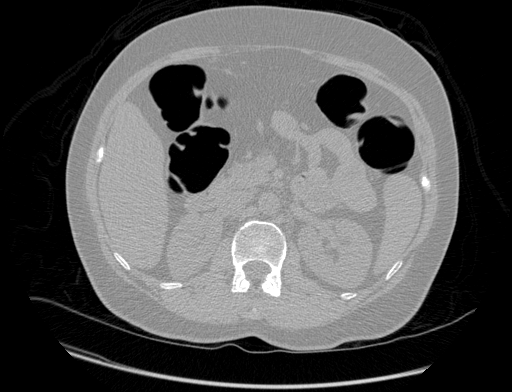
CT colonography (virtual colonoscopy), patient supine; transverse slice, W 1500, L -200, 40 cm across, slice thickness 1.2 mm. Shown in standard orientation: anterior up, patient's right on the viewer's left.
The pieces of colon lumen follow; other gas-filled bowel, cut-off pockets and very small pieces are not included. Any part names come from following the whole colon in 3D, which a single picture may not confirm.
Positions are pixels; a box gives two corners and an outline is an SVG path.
The slice lies about 11 cm above the top of the iliac crests. Colon lumen: 5 pieces.
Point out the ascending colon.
On the patient's right, x1=169 y1=126 x2=229 y2=192, 3.2 cm wide, no fluid; on the patient's right, x1=169 y1=178 x2=181 y2=191, 0.5 cm wide, filled with gas.
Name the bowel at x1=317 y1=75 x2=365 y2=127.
Transverse colon, 3.0 cm wide, no fluid.
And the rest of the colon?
Transverse colon running into the right colic (hepatic) flexure, on the patient's right, x1=150 y1=65 x2=204 y2=131, 3.2 cm wide, filled with gas.
Descending colon, on the patient's left, x1=358 y1=117 x2=413 y2=168, 3.3 cm wide, gas only.
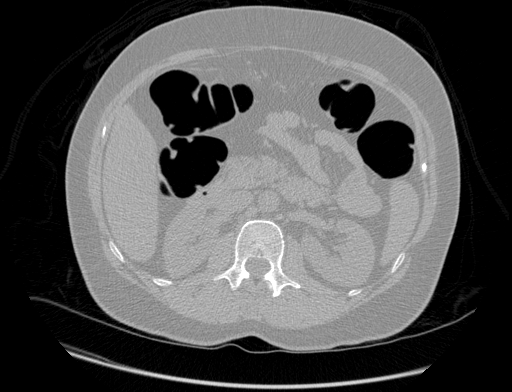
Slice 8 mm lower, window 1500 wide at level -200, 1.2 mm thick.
Colon lumen: 5 pieces.
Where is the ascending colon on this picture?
On the patient's right, x1=160 y1=136 x2=226 y2=197, 3.2 cm wide, filled with gas.
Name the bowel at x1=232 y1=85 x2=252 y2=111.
Transverse colon, 1.4 cm wide, no fluid.
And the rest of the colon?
Transverse colon running into the right colic (hepatic) flexure, on the patient's right, outline M170 71L192 75L198 82L191 92L192 99L198 102L203 85L214 111L216 107L211 89L217 84L225 86L234 114L202 130L195 126L189 134L172 132L175 125L165 123L150 93L152 83Z, 3.1 cm wide, gas only.
Transverse colon, on the patient's left, x1=319 y1=84 x2=374 y2=131, 2.7 cm wide, no fluid.
Descending colon, on the patient's left, x1=357 y1=121 x2=413 y2=177, 3.7 cm wide, gas only.
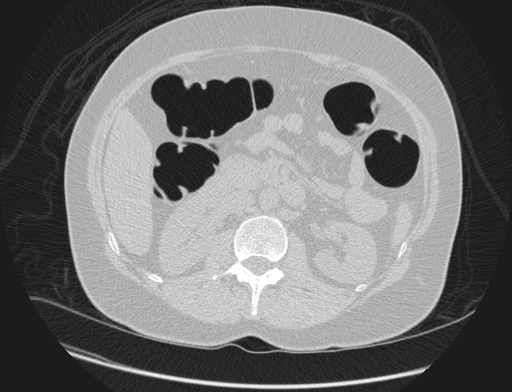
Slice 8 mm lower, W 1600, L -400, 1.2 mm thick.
Colon lumen: 5 pieces.
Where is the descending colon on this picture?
On the patient's left, x1=363 y1=130 x2=418 y2=186, 3.5 cm wide, filled with gas.
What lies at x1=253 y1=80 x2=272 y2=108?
Transverse colon, 1.4 cm wide, gas-filled, no fluid.
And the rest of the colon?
Transverse colon running into the right colic (hepatic) flexure, on the patient's right, x1=152 y1=75 x2=252 y2=137, 3.5 cm wide, no fluid.
Ascending colon, on the patient's right, x1=154 y1=143 x2=218 y2=200, 2.8 cm wide, gas-filled, no fluid.
Transverse colon, on the patient's left, x1=324 y1=83 x2=374 y2=134, 3.2 cm wide, gas-filled, no fluid.